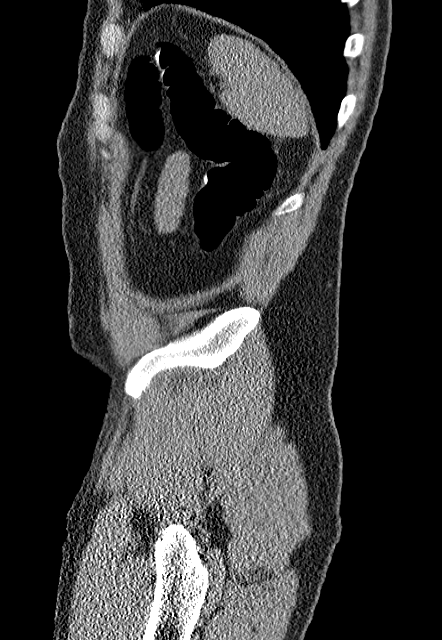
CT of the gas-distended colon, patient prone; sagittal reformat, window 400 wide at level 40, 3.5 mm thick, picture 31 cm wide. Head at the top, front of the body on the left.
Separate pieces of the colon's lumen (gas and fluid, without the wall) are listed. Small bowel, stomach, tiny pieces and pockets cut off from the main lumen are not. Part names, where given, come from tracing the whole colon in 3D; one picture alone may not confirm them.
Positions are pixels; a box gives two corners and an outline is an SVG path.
The plane lies 12 cm left of the midline. 2 separate pieces of colon lumen.
1. Splenic flexure running into the transverse colon: x1=127 y1=59 x2=160 y2=146; 2.2 cm wide; gas-filled, no fluid.
2. Descending colon near the splenic flexure: outline M166 46L192 68L212 99V111L227 116L225 127L236 121L245 131L265 138L274 157L269 184L259 189L260 195L252 197L249 209L234 214L228 228L210 245L197 231V199L209 184V172L225 169L235 160L217 161L198 154L179 131L169 94L173 84L164 79L172 64L167 62L163 66L160 59Z; 3.2 cm wide; gas, with bright residue at its wall.